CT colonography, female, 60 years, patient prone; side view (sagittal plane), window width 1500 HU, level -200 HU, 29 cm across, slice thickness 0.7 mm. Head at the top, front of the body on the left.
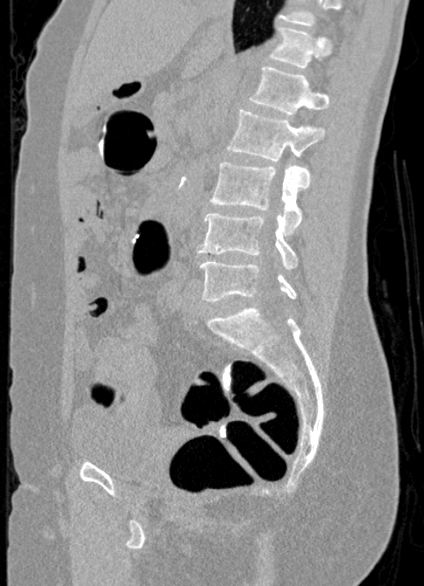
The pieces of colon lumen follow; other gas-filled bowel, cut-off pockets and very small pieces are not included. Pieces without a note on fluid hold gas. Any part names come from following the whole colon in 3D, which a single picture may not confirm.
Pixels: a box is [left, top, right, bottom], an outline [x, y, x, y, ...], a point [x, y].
The plane lies in the midline. The open lumen of the colon shows in 7 places.
1. Loop of colon: [92, 386, 112, 406]; 1.1 cm wide.
2. Loop of colon: [99, 111, 155, 174]; 3.3 cm wide; 5% of it is fluid, tagged bright, near 450 HU, up to 6 mm deep, fluid at [99, 127, 107, 156].
3. Loop of colon: [133, 221, 168, 273]; 2.4 cm wide; gas-filled; some tagged residue lies along the wall.
4. Loop of colon: [170, 436, 252, 491]; 3.4 cm wide.
5. Loop of colon: outline [203, 372, 214, 375, 222, 396, 227, 401, 229, 410, 227, 415, 222, 415, 217, 420, 208, 420, 206, 424, 200, 427, 195, 422, 186, 419, 181, 408, 192, 386, 210, 385, 209, 381, 200, 377]; 2.4 cm wide.
6. Loop of colon: outline [234, 421, 245, 422, 284, 461, 285, 470, 282, 476, 275, 480, 264, 479, 228, 439, 228, 436, 220, 435, 220, 428]; 1.9 cm wide; fluid fills about 5%, tagged (1080 HU), up to 5 mm deep, fluid at [220, 425, 227, 435].
7. Loop of colon: outline [235, 361, 253, 364, 263, 374, 263, 379, 254, 381, 244, 389, 243, 392, 249, 398, 268, 385, 275, 384, 283, 388, 292, 399, 297, 418, 296, 441, 292, 452, 286, 453, 260, 425, 276, 418, 276, 412, 253, 415, 243, 411, 233, 399, 236, 396, 232, 387, 235, 380, 232, 376]; 1.8 cm wide; gas-filled; some tagged residue lies along the wall.